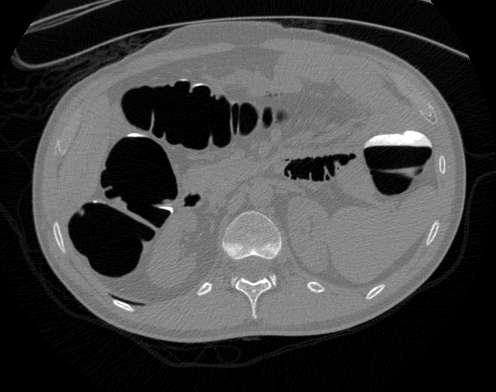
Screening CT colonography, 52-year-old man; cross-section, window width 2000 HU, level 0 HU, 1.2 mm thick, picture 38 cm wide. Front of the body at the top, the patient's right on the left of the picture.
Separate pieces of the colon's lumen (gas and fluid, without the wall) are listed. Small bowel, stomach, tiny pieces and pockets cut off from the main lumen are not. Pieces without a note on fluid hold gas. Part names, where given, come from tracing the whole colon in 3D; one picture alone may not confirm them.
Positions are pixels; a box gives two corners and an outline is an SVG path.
Position: prone, as the fluid layers on the front side.
Level: about 13 cm above the top of the iliac crests. The open lumen of the colon shows in 6 places.
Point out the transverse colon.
On the patient's right, x1=122 y1=82 x2=230 y2=148, 3.9 cm wide, gas, with bright residue at its wall; near the midline, x1=232 y1=104 x2=256 y2=133, 1.3 cm wide; near the midline, x1=263 y1=109 x2=271 y2=125, 0.6 cm wide.
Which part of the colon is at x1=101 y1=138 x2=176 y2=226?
Right colic (hepatic) flexure, 4.7 cm wide, gas, with bright residue at its wall.
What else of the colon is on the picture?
Right colic (hepatic) flexure running into the ascending colon, on the patient's right, outline M89 203L106 205L154 232L148 240L139 239L141 250L135 266L128 272L113 276L100 273L76 248L70 236L69 223L75 214L83 216V206Z, 4.4 cm wide.
Descending colon, on the patient's left, outline M408 130L419 132L428 139L431 145L430 154L419 165L379 168V172L410 179L402 191L383 193L373 179L372 169L368 166L364 154V146L374 136L401 134Z, 2.7 cm wide, fluid fills about 30%, tagged (1060 HU), up to 14 mm deep, fluid at x1=364 y1=130 x2=431 y2=148.